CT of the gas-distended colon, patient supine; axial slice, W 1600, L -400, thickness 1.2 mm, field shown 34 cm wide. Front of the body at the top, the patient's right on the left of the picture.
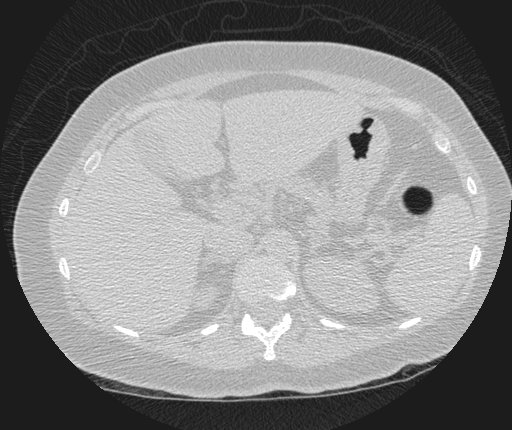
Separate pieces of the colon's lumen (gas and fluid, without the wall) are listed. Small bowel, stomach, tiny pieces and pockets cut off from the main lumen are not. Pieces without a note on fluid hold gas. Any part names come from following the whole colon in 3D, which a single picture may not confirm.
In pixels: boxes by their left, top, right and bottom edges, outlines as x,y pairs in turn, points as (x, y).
Height: about 13 cm above the top of the iliac crests. One piece of colon lumen.
Left colic (splenic) flexure, on the patient's left, at (l=404, t=188, r=431, b=213): 1.6 cm wide.
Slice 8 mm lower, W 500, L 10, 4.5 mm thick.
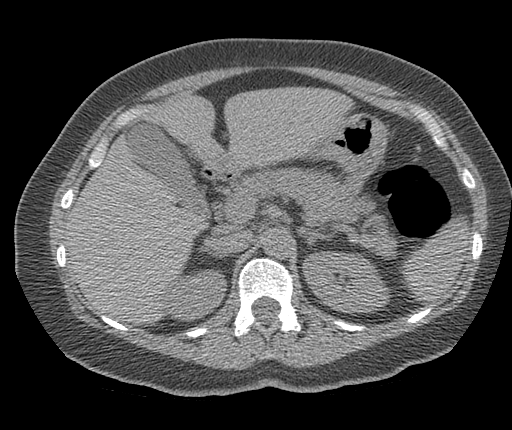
The open lumen of the colon shows in one place.
Left colic (splenic) flexure, on the patient's left, at (l=383, t=169, r=447, b=234): 3.3 cm wide.
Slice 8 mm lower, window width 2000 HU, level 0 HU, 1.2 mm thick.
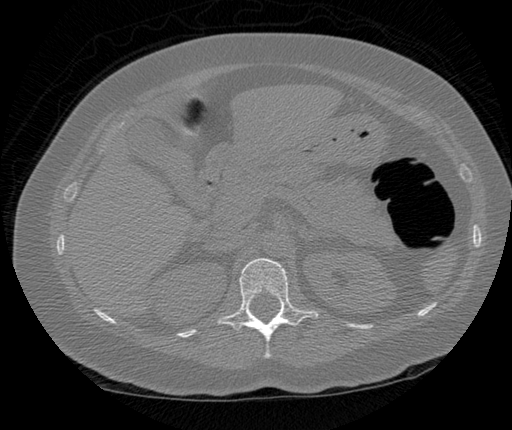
Colon lumen: one piece.
Left colic (splenic) flexure, on the patient's left, at (l=372, t=158, r=453, b=247): 3.7 cm wide.